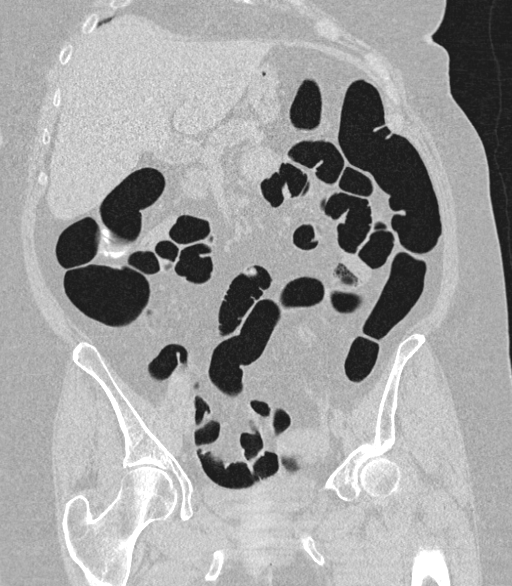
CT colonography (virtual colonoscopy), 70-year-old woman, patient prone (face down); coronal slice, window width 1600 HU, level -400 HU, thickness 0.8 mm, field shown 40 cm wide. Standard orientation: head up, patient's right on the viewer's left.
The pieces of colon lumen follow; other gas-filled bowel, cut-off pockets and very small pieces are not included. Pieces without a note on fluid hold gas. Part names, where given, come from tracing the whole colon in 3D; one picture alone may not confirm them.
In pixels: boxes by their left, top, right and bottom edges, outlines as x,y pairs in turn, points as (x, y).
The open lumen of the colon shows in 11 places.
1. Colon, on the patient's right: (l=56, t=217, r=97, b=267); 2.9 cm wide.
2. Colon, on the patient's right: (l=64, t=265, r=148, b=325); 4.3 cm wide.
3. Colon, on the patient's right: outline (145,168,154,169,163,177,161,193,152,203,138,210,139,231,123,253,108,254,105,252,105,233,112,231,103,221,100,208,102,203,124,179); 2.9 cm wide; gas, with bright residue at its wall.
4. Colon, near the midline: outline (261,300,272,301,278,309,278,317,259,356,248,364,238,365,241,370,241,387,238,391,229,393,220,388,210,376,214,350,223,341,241,333,253,308); 2.3 cm wide.
5. Colon, near the midline: (l=274, t=410, r=289, b=431); 1.1 cm wide.
6. Colon, on the patient's left: (l=282, t=278, r=323, b=305); 2.1 cm wide.
7. Colon, on the patient's left: (l=290, t=81, r=320, b=128); 2.3 cm wide.
8. Colon, on the patient's left: (l=332, t=293, r=358, b=311); 1.4 cm wide.
9. Colon, on the patient's left: outline (361,80,377,91,381,101,384,122,372,131,386,127,389,132,385,139,393,134,405,138,426,170,440,223,440,234,427,251,412,251,401,243,392,218,405,216,406,210,393,209,391,195,368,170,350,163,341,148,338,137,346,93,354,82); 3.9 cm wide.
10. Colon, on the patient's left: (l=345, t=337, r=378, b=380); 2.1 cm wide.
11. Colon, on the patient's left: outline (399,253,405,253,424,263,422,289,406,314,384,335,376,338,365,333,364,326,389,280,393,261); 2.7 cm wide.